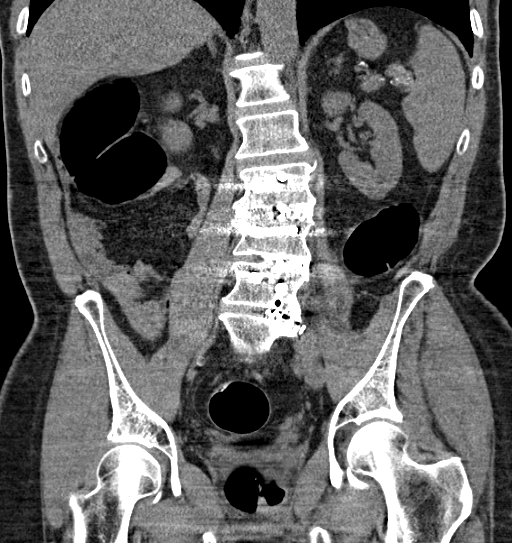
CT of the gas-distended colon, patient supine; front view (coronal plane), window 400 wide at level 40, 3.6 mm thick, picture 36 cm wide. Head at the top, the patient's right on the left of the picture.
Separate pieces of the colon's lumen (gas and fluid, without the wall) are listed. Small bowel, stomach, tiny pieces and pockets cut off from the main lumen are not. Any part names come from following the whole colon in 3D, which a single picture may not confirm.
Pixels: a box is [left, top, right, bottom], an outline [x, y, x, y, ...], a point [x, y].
Colon lumen: 6 pieces.
1. Cecum near the ascending colon, on the patient's right: outline [117, 84, 128, 85, 136, 98, 130, 125, 102, 147, 80, 171, 73, 173, 62, 149, 66, 122, 89, 95, 104, 86, 117, 89]; 3.5 cm wide; gas-filled, no fluid.
2. Cecum, on the patient's right: outline [134, 135, 152, 140, 162, 155, 162, 168, 154, 182, 142, 191, 117, 201, 108, 201, 83, 190, 77, 177, 121, 141]; 3.7 cm wide; gas-filled, no fluid.
3. Upper rectum or lowest sigmoid colon, near the midline: [210, 384, 267, 431]; 3.3 cm wide; filled with gas.
4. Rectum, near the midline: [228, 478, 255, 507]; 1.7 cm wide; filled with gas.
5. Rectum, near the midline: [267, 487, 282, 503]; 1.0 cm wide; filled with gas.
6. Descending colon, on the patient's left: [345, 206, 416, 274]; 3.2 cm wide; gas-filled, no fluid.